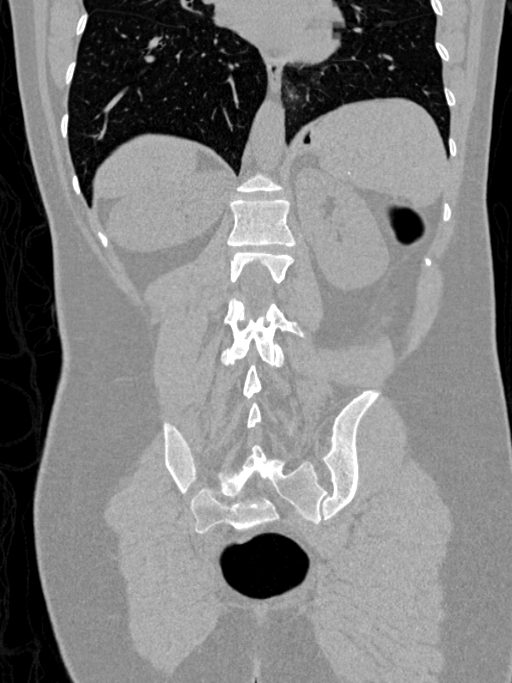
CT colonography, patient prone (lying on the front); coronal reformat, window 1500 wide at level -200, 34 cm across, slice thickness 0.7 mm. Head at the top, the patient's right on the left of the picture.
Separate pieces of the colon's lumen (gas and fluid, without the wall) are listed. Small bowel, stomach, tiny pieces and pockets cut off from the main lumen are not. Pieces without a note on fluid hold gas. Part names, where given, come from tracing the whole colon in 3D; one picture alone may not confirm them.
Positions are pixels; a box gives two corners and an outline is an SVG path.
The open lumen of the colon shows in 2 places.
1. Rectum near the sigmoid colon, near the midline: x1=221 y1=533 x2=308 y2=598; 4.0 cm wide.
2. Descending colon, on the patient's left: x1=391 y1=208 x2=422 y2=242; 1.8 cm wide.